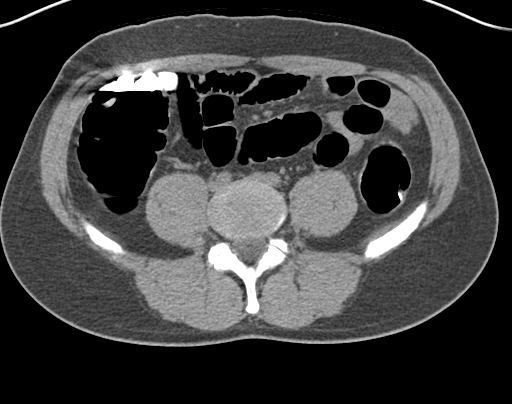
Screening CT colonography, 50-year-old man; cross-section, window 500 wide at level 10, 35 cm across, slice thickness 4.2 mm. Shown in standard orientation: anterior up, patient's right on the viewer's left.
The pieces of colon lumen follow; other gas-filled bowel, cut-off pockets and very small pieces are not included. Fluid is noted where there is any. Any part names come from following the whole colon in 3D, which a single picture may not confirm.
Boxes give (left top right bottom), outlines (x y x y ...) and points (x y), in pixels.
The fluid lies against the front wall of the bowel, so the patient is prone (face down).
Height: at the top of the iliac crests. The open lumen of the colon shows in 4 places.
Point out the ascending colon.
Stretch from the ascending colon to the cecum, on the patient's right, (79 71 167 194), 4.0 cm wide, fluid fills about 10%, contrast-tagged, about 1350 HU, up to 16 mm deep, fluid at (101 71 161 93); on the patient's right, (108 200 133 211), 0.8 cm wide.
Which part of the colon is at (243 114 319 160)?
Sigmoid colon, 2.3 cm wide.
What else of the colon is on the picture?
Junction of the sigmoid and descending colon, on the patient's left, (362 148 409 211), 2.5 cm wide, gas, with bright residue at its wall.
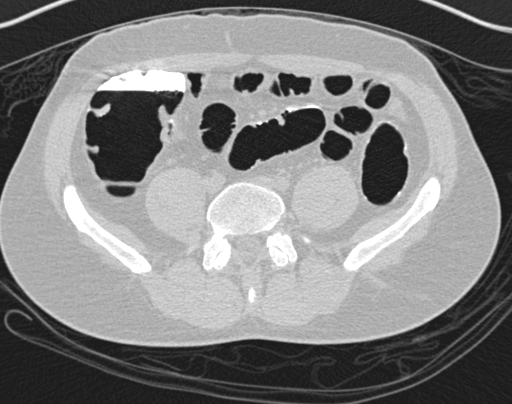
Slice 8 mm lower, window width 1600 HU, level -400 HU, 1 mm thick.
4 separate pieces of colon lumen.
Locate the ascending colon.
On the patient's right, (108 186 133 195), 0.7 cm wide.
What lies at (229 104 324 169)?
Sigmoid colon, 2.5 cm wide, about 5% fluid, tagged bright, near 380 HU, fluid at (287 104 318 113).
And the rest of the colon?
Cecum near the ascending colon, on the patient's right, (86 70 183 181), 4.2 cm wide, fluid fills about 20%, tagged bright, near 1200 HU, up to 17 mm deep, fluid at (98 70 183 93).
Junction of the sigmoid and descending colon, on the patient's left, (362 124 407 203), 3.0 cm wide.
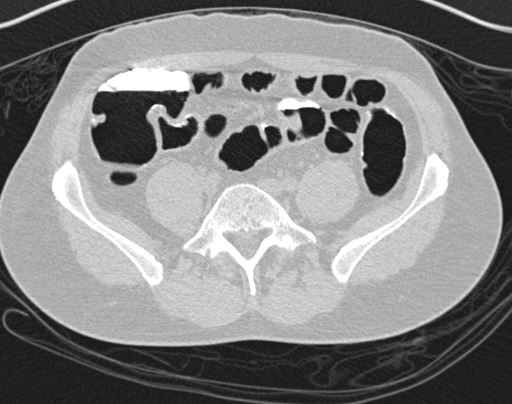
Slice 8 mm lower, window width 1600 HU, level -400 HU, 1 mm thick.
The open lumen of the colon shows in 6 places.
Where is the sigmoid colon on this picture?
Near the midline, outline (249 126 257 128 260 138 266 145 266 151 249 167 242 170 233 169 220 158 219 154 223 145 233 134 241 133), 2.3 cm wide; near the midline, (265 127 280 146), 0.9 cm wide; on the patient's left, outline (288 98 292 98 298 102 310 101 317 104 318 108 323 113 324 124 322 129 316 134 305 135 302 131 303 123 298 109 293 108 290 114 285 114 284 110 279 108 279 104), 1.5 cm wide, about 35% fluid, tagged (1170 HU), up to 9 mm deep, fluid at (279 98 318 110).
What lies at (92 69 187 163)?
Cecum near the ascending colon, 3.6 cm wide, 30% of it is fluid, contrast-tagged, about 1200 HU, up to 17 mm deep, fluid at (99 69 187 92).
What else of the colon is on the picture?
Ascending colon near the cecum, on the patient's right, (111 173 135 184), 0.8 cm wide.
Junction of the sigmoid and descending colon, on the patient's left, (363 110 404 194), 2.9 cm wide, gas, with bright residue at its wall.